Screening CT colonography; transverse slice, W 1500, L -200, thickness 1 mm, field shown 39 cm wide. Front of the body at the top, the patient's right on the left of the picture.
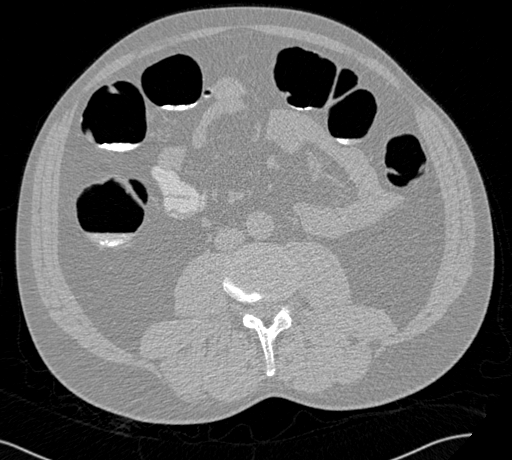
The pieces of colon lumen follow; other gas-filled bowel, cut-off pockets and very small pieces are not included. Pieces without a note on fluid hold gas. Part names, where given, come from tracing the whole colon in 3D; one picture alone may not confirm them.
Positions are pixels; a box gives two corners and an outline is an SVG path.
Position: supine (lying on the back), as the fluid layers on the back side.
Height: about 4 cm above the iliac crests. Colon lumen: 8 pieces.
1. Ascending colon, on the patient's right: x1=77 y1=180 x2=143 y2=247; 4.3 cm wide; 20% of it is fluid, about 190 HU, up to 13 mm deep, fluid at x1=85 y1=231 x2=134 y2=247.
2. Transverse colon, on the patient's right: x1=82 y1=81 x2=145 y2=150; 4.2 cm wide; 10% of it is fluid, tagged bright, near 1170 HU, up to 7 mm deep, fluid at x1=99 y1=142 x2=138 y2=150.
3. Ascending colon, on the patient's right: x1=130 y1=180 x2=146 y2=202; 0.7 cm wide.
4. Transverse colon, on the patient's right: x1=142 y1=54 x2=201 y2=109; 4.0 cm wide; about 5% fluid, tagged (950 HU), up to 6 mm deep, fluid at x1=162 y1=102 x2=196 y2=109.
5. Transverse colon, on the patient's left: x1=274 y1=47 x2=335 y2=107; 3.5 cm wide; gas-filled; some tagged residue lies along the wall.
6. Transverse colon, on the patient's left: x1=328 y1=90 x2=375 y2=143; 3.1 cm wide; about 5% fluid, contrast-tagged, about 440 HU, up to 5 mm deep, fluid at x1=335 y1=137 x2=359 y2=143.
7. Transverse colon, on the patient's left: outline M343 69L351 71L356 76V83L342 94L334 97L338 78Z; 1.3 cm wide.
8. Descending colon, on the patient's left: x1=385 y1=135 x2=425 y2=185; 2.7 cm wide.
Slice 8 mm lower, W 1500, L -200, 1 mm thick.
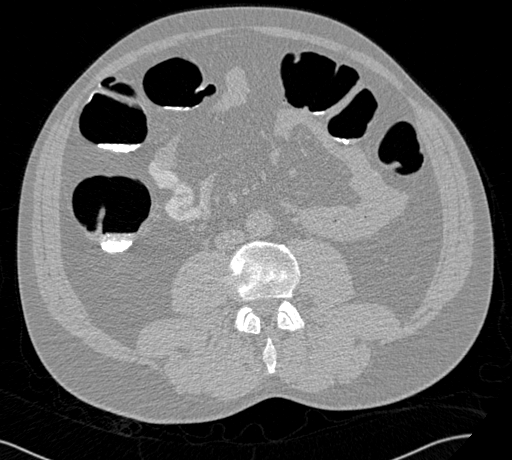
7 separate pieces of colon lumen.
1. Ascending colon, on the patient's right: x1=73 y1=176 x2=150 y2=252; 3.4 cm wide; 15% of it is fluid, tagged bright, near 900 HU, up to 16 mm deep, fluid at x1=103 y1=232 x2=134 y2=252.
2. Transverse colon, on the patient's right: x1=80 y1=94 x2=146 y2=151; 3.6 cm wide; 10% of it is fluid, tagged bright, near 1220 HU, up to 7 mm deep, fluid at x1=97 y1=143 x2=139 y2=151.
3. Transverse colon, on the patient's right: outline M110 77L114 79L108 83L109 87L118 83L124 84L127 85L133 91V93L131 95H128L102 85L101 83L103 80Z; 0.7 cm wide.
4. Transverse colon, on the patient's right: x1=143 y1=58 x2=214 y2=110; 3.6 cm wide; a little fluid, tagged bright, near 560 HU, up to 4 mm deep, fluid at x1=170 y1=106 x2=188 y2=110.
5. Transverse colon, on the patient's left: x1=281 y1=52 x2=358 y2=110; 3.6 cm wide; gas-filled; some tagged residue lies along the wall.
6. Transverse colon, on the patient's left: outline M364 89L371 93L376 102V107L366 123L362 135L355 137L353 141L348 143L335 140L328 129L330 120L338 115Z; 2.3 cm wide; 5% of it is fluid, tagged bright, near 760 HU, up to 5 mm deep, fluid at x1=333 y1=137 x2=354 y2=143.
7. Descending colon, on the patient's left: x1=379 y1=122 x2=422 y2=173; 2.6 cm wide.
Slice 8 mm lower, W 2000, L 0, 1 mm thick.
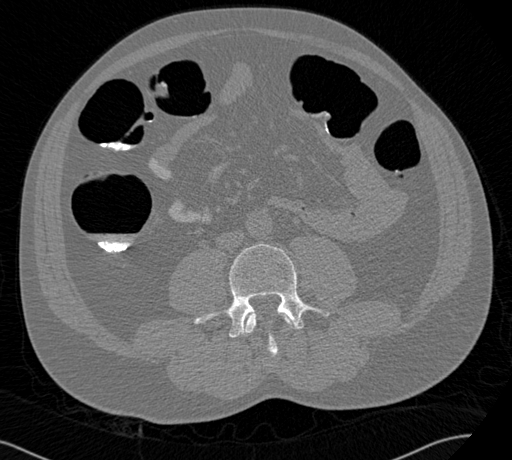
The open lumen of the colon shows in 5 places.
1. Ascending colon, on the patient's right: x1=72 y1=174 x2=151 y2=251; 4.9 cm wide; about 15% fluid, contrast-tagged, about 750 HU, up to 14 mm deep, fluid at x1=89 y1=233 x2=135 y2=251.
2. Transverse colon, on the patient's right: x1=79 y1=79 x2=143 y2=149; 3.7 cm wide; about 5% fluid, tagged (1180 HU), up to 8 mm deep, fluid at x1=99 y1=140 x2=134 y2=149.
3. Transverse colon, on the patient's right: x1=156 y1=61 x2=210 y2=115; 2.7 cm wide.
4. Transverse colon, on the patient's left: outline M308 55L347 67L375 95V107L352 136L332 135L327 123L331 114L326 110L306 111L304 102L293 94L290 78L293 65L300 57Z; 3.8 cm wide; gas, with bright residue at its wall.
5. Descending colon, on the patient's left: x1=374 y1=120 x2=419 y2=170; 3.2 cm wide.